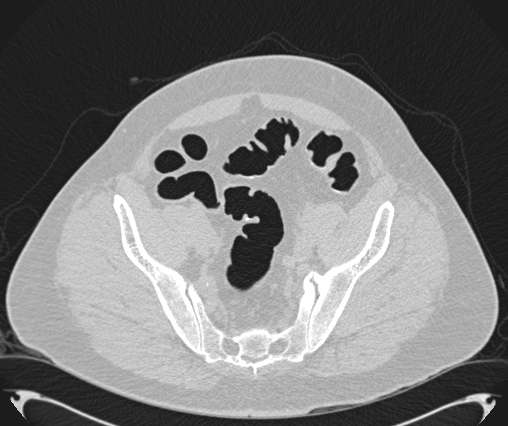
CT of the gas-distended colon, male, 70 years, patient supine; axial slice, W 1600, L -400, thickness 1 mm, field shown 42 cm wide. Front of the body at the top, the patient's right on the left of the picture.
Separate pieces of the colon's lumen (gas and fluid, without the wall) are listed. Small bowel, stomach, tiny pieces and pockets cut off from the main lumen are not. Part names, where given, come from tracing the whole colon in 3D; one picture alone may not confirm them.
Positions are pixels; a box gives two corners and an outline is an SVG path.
Height: about 8 cm below the top of the iliac crests. Colon lumen: 4 pieces.
1. Sigmoid colon, near the midline: outline M282 118L286 124L289 123V120L297 129L298 136L293 145L290 134L286 132L282 146L284 153L279 154L262 173L246 175L225 170V164L230 163L229 156L237 149L240 147H245L249 151L254 149L250 142L267 152L266 145L255 134L260 129L265 130L273 119L282 123Z; 2.0 cm wide; gas-filled, no fluid.
2. Sigmoid colon near the rectum, near the midline: outline M237 187L249 188L247 195L250 197L260 191L272 198L279 211L283 232L272 247L265 272L245 288L233 285L228 279L231 253L237 236L248 238L243 227L259 223L260 218L258 215L250 217L244 212L240 219H235L231 213H226L225 191Z; 3.1 cm wide; gas-filled, no fluid.
3. Sigmoid colon, on the patient's left: outline M321 132L329 137H337L341 142V146L339 150L329 154L325 158L323 165H318L313 161L314 151L307 147L312 140Z; 1.7 cm wide; gas-filled, no fluid.
4. Sigmoid colon, on the patient's left: outline M344 153H350L352 155L354 160L351 165L356 170L357 176L348 189H337L332 186L336 179L329 174L336 167L338 160Z; 1.8 cm wide; gas-filled, no fluid.